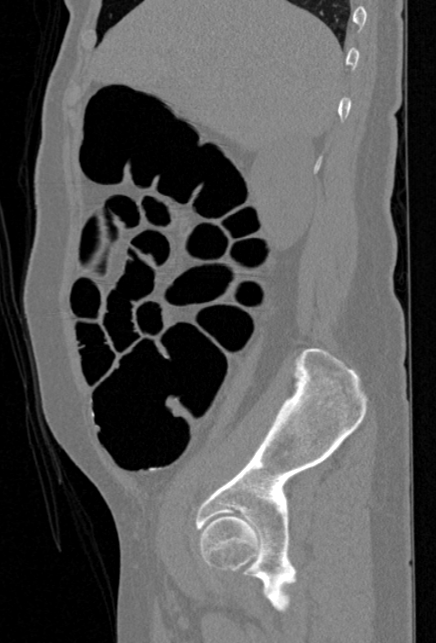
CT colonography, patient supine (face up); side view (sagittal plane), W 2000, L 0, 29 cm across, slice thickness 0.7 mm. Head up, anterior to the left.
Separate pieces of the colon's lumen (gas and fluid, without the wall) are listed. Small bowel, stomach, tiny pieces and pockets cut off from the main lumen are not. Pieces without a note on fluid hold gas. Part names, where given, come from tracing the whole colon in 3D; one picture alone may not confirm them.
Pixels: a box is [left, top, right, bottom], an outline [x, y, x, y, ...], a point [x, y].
The plane lies 7 cm right of the midline. 6 separate pieces of colon lumen.
1. Right colic (hepatic) flexure running into the ascending colon: outline [113, 85, 159, 100, 197, 134, 198, 146, 216, 146, 242, 178, 246, 189, 244, 201, 219, 217, 204, 217, 193, 206, 203, 182, 194, 187, 186, 202, 179, 202, 158, 190, 159, 174, 153, 176, 148, 186, 135, 184, 129, 160, 124, 163, 119, 182, 99, 183, 88, 177, 80, 162, 86, 108, 100, 89]; 4.8 cm wide.
2. Cecum near the ascending colon: outline [177, 323, 194, 326, 223, 354, 223, 379, 199, 416, 193, 415, 179, 395, 166, 396, 166, 408, 173, 417, 184, 419, 188, 427, 187, 443, 173, 461, 164, 466, 123, 468, 98, 437, 101, 427, 95, 422, 93, 392, 119, 368, 124, 355, 145, 338, 152, 341, 164, 359, 170, 360, 161, 340]; 4.8 cm wide; gas-filled; some tagged residue lies along the wall.
3. Ascending colon: [197, 305, 252, 351]; 2.5 cm wide.
4. Ascending colon: [223, 208, 259, 237]; 1.6 cm wide.
5. Ascending colon: [231, 238, 267, 266]; 1.8 cm wide.
6. Ascending colon: [236, 282, 262, 305]; 1.6 cm wide.